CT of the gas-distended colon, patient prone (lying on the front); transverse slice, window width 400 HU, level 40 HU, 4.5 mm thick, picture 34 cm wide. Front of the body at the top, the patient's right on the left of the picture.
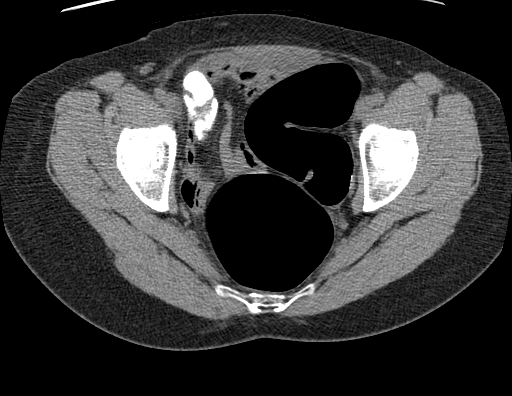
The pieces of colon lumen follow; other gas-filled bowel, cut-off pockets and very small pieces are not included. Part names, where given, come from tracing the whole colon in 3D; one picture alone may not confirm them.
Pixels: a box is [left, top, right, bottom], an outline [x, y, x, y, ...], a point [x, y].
The slice lies about 10 cm below the iliac crests. Colon lumen: 2 pieces.
Rectum, near the midline, at [210, 175, 332, 290]: 7.2 cm wide, no fluid. Sigmoid colon, on the patient's left, at outline [326, 65, 346, 66, 355, 77, 357, 89, 349, 114, 332, 125, 289, 119, 281, 125, 287, 130, 334, 136, 346, 144, 351, 161, 347, 189, 333, 203, 320, 200, 309, 189, 315, 175, 313, 164, 301, 178, 272, 166, 251, 147, 245, 128, 252, 106, 272, 88]: 3.9 cm wide, no fluid.